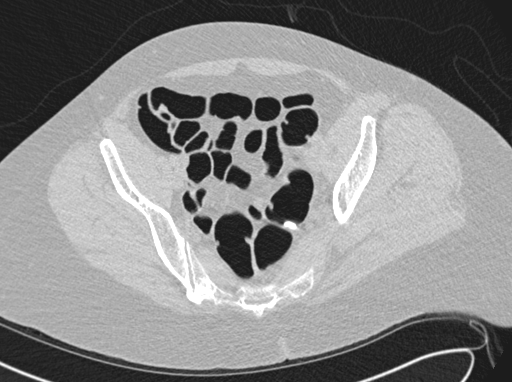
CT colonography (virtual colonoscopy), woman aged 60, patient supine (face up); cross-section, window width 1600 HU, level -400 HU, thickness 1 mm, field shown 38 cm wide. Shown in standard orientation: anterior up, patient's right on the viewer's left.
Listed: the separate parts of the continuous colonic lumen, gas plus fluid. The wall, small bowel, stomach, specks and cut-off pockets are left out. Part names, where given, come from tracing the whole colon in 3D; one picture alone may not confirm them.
Pixels: a box is [left, top, right, bottom], an outline [x, y, x, y, ...], a point [x, y].
Level: about 9 cm below the iliac crests. 4 separate pieces of colon lumen.
1. Sigmoid colon near the rectum, near the midline: [215, 214, 252, 276]; 2.2 cm wide; filled with gas.
2. Upper rectum or lowest sigmoid colon, near the midline: [254, 225, 291, 268]; 2.4 cm wide; gas only.
3. Sigmoid colon, near the midline: outline [295, 171, 304, 171, 311, 178, 312, 190, 307, 203, 307, 211, 301, 221, 284, 218, 281, 223, 276, 219, 269, 218, 266, 209, 267, 207, 271, 212, 273, 211, 272, 197, 282, 187, 290, 184, 289, 175]; 2.5 cm wide; gas-filled, no fluid.
4. Sigmoid colon, on the patient's left: [282, 109, 317, 144]; 1.9 cm wide; gas-filled, no fluid.
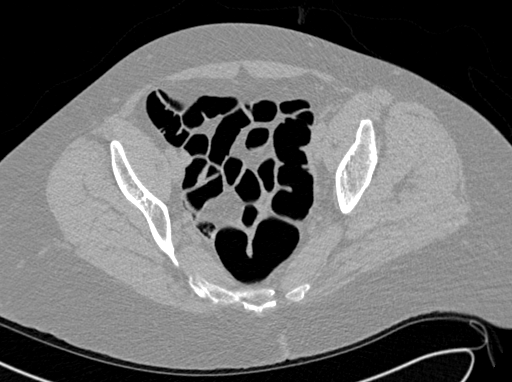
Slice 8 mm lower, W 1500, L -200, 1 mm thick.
2 separate pieces of colon lumen.
1. Upper rectum or lowest sigmoid colon, near the midline: outline [268, 219, 276, 219, 296, 228, 298, 239, 294, 248, 263, 278, 254, 281, 237, 279, 218, 254, 215, 245, 217, 233, 225, 229, 243, 232, 246, 236, 244, 251, 251, 259, 257, 228]; 3.0 cm wide; filled with gas.
2. Sigmoid colon, near the midline: [272, 112, 312, 218]; 2.1 cm wide; filled with gas.
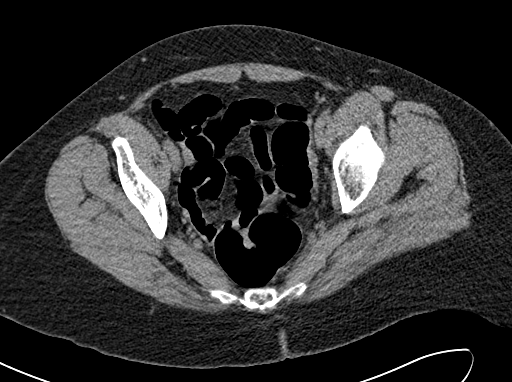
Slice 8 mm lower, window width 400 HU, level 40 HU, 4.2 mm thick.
Colon lumen: 2 pieces.
1. Upper rectum or lowest sigmoid colon, near the midline: outline [271, 216, 290, 222, 297, 228, 298, 244, 268, 279, 254, 284, 240, 283, 221, 264, 216, 253, 216, 240, 220, 234, 231, 232, 240, 238, 245, 250, 258, 253, 258, 244, 251, 237, 251, 228, 259, 218]; 3.0 cm wide; gas-filled, no fluid.
2. Sigmoid colon, near the midline: [272, 123, 311, 200]; 2.5 cm wide; gas-filled, no fluid.